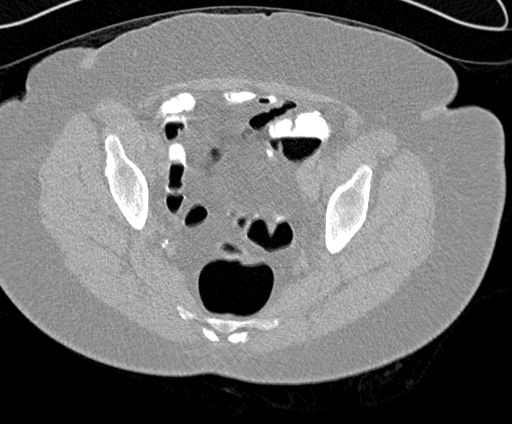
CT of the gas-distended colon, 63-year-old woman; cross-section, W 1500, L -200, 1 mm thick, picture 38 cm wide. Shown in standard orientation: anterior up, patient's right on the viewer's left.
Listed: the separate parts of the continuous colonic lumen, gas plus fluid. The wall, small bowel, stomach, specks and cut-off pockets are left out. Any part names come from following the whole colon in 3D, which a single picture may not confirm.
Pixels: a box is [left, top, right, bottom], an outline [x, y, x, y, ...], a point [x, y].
The fluid lies against the anterior wall of the bowel, so the patient is prone (face down).
Level: about 10 cm below the iliac crests. Colon lumen: 3 pieces.
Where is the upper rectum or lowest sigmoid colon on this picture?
Near the midline, [199, 261, 272, 315], 3.9 cm wide, gas only.
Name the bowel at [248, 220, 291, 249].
Sigmoid colon, 1.3 cm wide, gas only.
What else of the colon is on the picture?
Sigmoid colon, on the patient's left, [274, 112, 322, 159], 2.7 cm wide, fluid fills about 65%, tagged bright, near 1090 HU, up to 22 mm deep, fluid at [274, 112, 322, 140].